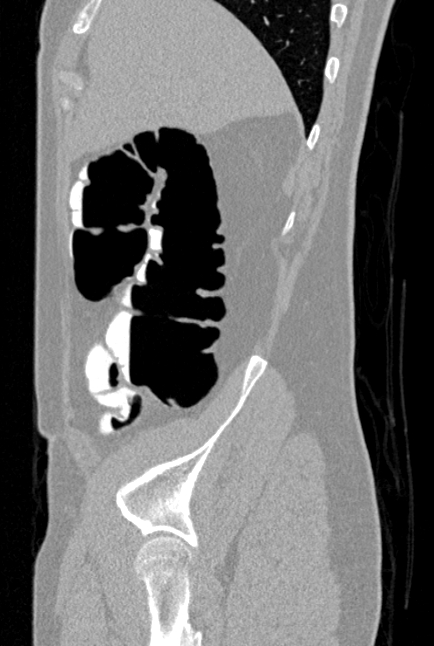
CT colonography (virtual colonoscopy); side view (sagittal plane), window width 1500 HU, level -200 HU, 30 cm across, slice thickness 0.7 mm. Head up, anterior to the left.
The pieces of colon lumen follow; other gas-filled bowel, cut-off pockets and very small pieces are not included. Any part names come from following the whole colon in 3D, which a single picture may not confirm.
In pixels: boxes by their left, top, right and bottom edges, outlines as x,y pairs in turn, points as (x, y).
The fluid lies against the anterior wall of the bowel, so the patient is prone.
The plane lies 10 cm right of the midline. 2 separate pieces of colon lumen.
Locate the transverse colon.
(l=70, t=150, r=153, b=300), 4.3 cm wide, 10% of it is fluid, contrast-tagged, about 630 HU, up to 14 mm deep, fluid at (l=70, t=166, r=90, b=227).
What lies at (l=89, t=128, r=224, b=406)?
Stretch from the ascending colon to the cecum, 4.9 cm wide, about 10% fluid, tagged (640 HU), fluid at (l=137, t=227, r=163, b=281), (l=121, t=284, r=133, b=309) and (l=89, t=314, r=133, b=383).